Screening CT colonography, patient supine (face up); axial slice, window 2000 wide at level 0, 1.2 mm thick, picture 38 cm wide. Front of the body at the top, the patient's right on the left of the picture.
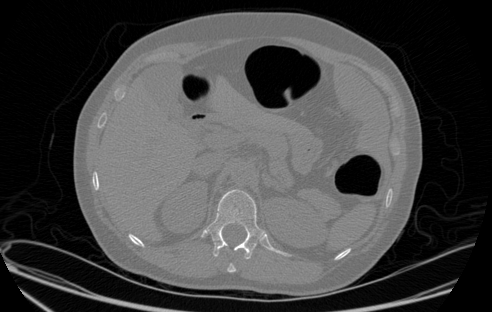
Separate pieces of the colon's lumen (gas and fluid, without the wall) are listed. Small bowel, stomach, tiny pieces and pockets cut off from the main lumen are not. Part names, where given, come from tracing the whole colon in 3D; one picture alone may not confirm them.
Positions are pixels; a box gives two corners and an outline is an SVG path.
Level: about 13 cm above the top of the iliac crests. The open lumen of the colon shows in 3 places.
| Part | Side | Place | Width | Content |
| --- | --- | --- | --- | --- |
| right colic (hepatic) flexure | on the patient's right | x1=183 y1=76 x2=207 y2=99 | 1.5 cm | no fluid |
| transverse colon | on the patient's left | x1=245 y1=46 x2=319 y2=107 | 3.7 cm | gas-filled, no fluid |
| descending colon | on the patient's left | x1=335 y1=155 x2=380 y2=195 | 2.8 cm | no fluid |